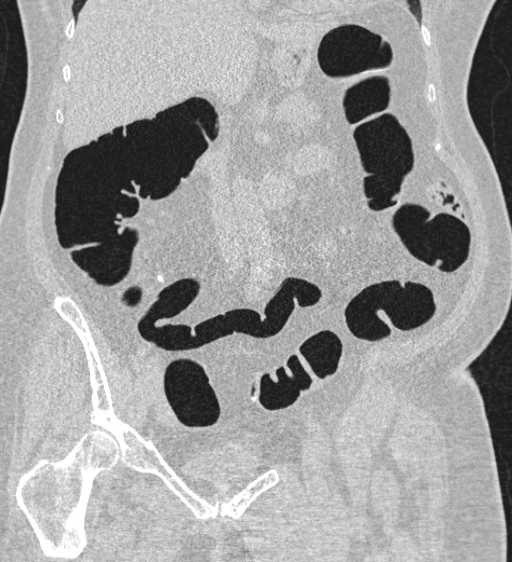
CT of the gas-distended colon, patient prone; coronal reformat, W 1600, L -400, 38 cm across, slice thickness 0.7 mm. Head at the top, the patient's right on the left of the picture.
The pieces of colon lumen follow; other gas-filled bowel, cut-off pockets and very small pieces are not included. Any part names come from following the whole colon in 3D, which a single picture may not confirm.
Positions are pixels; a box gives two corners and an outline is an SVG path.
10 separate pieces of colon lumen.
1. Loop of colon, on the patient's right: outline M194 97L206 100L213 108L216 136L209 137L196 119L206 148L187 175L181 176L174 189L164 196H141V186L133 179L130 183L134 192L124 188L119 191L136 198L138 206L131 216L116 213L115 218L120 219L113 220L118 225L116 232L121 235L125 229L134 231L136 241L126 273L115 283H98L73 259L72 253L101 243L64 247L59 241L56 190L66 156L103 135H112L121 126L125 137L127 125L151 121L157 113Z; 5.0 cm wide; filled with gas.
2. Loop of colon, on the patient's right: x1=124 y1=289 x2=140 y2=304; 1.0 cm wide; filled with gas.
3. Loop of colon, on the patient's right: x1=165 y1=360 x2=219 y2=425; 3.2 cm wide; gas-filled, no fluid.
4. Loop of colon, near the midline: outline M291 356H296L299 364L309 376V385L298 390V395L291 404L274 409L266 408L260 401L262 376L268 374V377L274 383H277L279 378L276 373L282 367L287 377L293 380L295 378L294 374L288 365V360Z; 1.9 cm wide; no fluid.
5. Loop of colon, on the patient's left: x1=300 y1=331 x2=341 y2=378; 2.6 cm wide; no fluid.
6. Loop of colon, on the patient's left: x1=318 y1=25 x2=391 y2=76; 3.5 cm wide; filled with gas.
7. Loop of colon, on the patient's left: x1=344 y1=78 x2=388 y2=122; 2.4 cm wide; gas-filled, no fluid.
8. Loop of colon, on the patient's left: x1=345 y1=280 x2=434 y2=340; 3.0 cm wide; filled with gas.
9. Loop of colon, on the patient's left: x1=354 y1=114 x2=412 y2=209; 3.8 cm wide; gas only.
10. Loop of colon, on the patient's left: x1=394 y1=205 x2=469 y2=271; 3.2 cm wide; filled with gas.